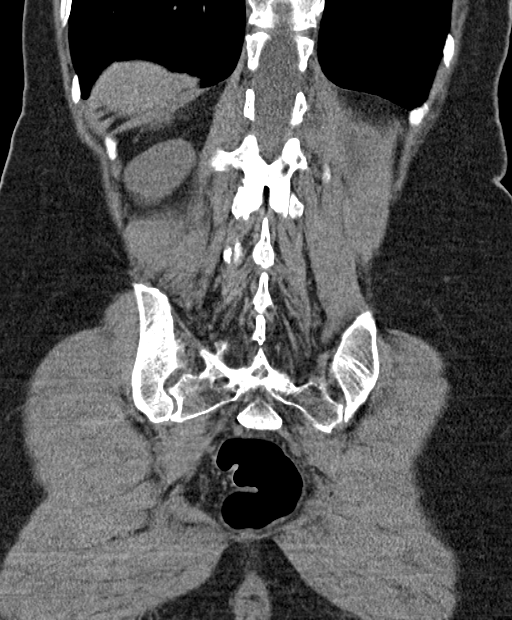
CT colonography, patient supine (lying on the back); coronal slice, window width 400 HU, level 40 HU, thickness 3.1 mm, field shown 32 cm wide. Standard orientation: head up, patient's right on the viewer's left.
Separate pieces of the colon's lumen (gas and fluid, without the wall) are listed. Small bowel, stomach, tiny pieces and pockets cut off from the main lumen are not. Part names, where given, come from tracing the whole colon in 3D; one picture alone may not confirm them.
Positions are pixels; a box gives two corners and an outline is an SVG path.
The open lumen of the colon shows in one place.
Rectum near the sigmoid colon, near the midline, at x1=218 y1=441 x2=299 y2=525: 2.5 cm wide, gas-filled, no fluid.